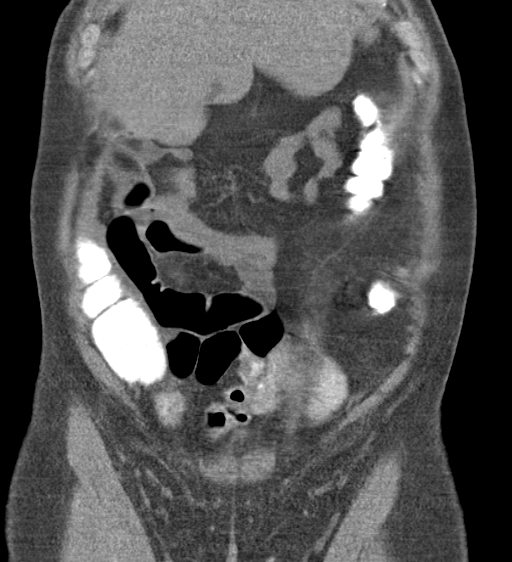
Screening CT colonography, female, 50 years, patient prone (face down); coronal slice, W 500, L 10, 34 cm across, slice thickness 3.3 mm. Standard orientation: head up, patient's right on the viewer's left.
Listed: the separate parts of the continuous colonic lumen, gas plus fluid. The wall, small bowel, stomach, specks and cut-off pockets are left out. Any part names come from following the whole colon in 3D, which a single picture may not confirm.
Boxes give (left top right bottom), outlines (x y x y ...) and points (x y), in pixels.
4 separate pieces of colon lumen.
1. Cecum near the ascending colon, on the patient's right: outline (82 242 92 243 106 253 110 274 123 288 121 298 137 302 157 328 166 356 166 368 160 374 128 376 109 362 93 319 80 306 89 284 76 271 75 255); 3.7 cm wide; filled with fluid, tagged bright, near 350 HU.
2. Transverse colon, on the patient's left: outline (374 133 379 136 377 145 382 147 386 153 382 158 389 163 389 172 379 180 380 189 378 194 359 197 355 191 348 188 348 185 350 180 358 177 353 165 361 156 364 142 369 135); 1.9 cm wide; fluid-filled, almost no gas, tagged bright, near 950 HU.
3. Transverse colon, on the patient's left: (356 100 374 123); 0.9 cm wide; fluid-filled, almost no gas, tagged (720 HU).
4. Transverse colon, on the patient's left: (370 290 392 308); 1.1 cm wide; filled with fluid, tagged bright, near 970 HU.